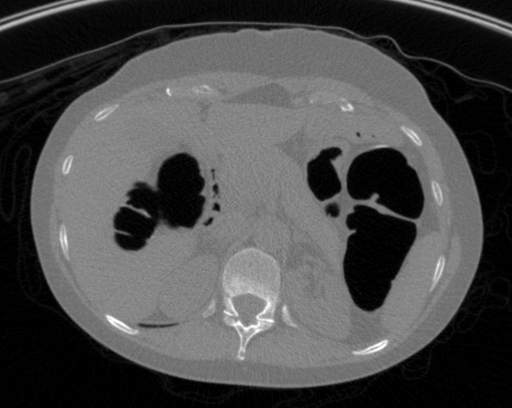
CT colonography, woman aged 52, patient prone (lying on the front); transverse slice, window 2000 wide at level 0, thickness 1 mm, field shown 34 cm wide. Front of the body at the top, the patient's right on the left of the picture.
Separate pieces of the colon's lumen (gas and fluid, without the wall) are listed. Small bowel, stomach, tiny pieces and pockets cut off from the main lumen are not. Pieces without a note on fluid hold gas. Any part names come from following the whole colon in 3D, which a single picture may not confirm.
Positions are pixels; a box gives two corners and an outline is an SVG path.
Height: about 15 cm above the top of the iliac crests. Colon lumen: 3 pieces.
1. Right colic (hepatic) flexure, on the patient's right: outline M179 154L195 161L198 175L203 180L197 194L203 197L199 215L191 226L172 225L166 218L158 217L142 245L123 247L116 235H132L116 227L115 220L121 209L152 218L145 208L128 203L130 192L138 189V184L157 192L161 168Z; 2.8 cm wide.
2. Descending colon running into the splenic flexure, on the patient's left: x1=344 y1=206 x2=415 y2=310; 3.7 cm wide.
3. Splenic flexure, on the patient's left: x1=347 y1=149 x2=422 y2=217; 3.0 cm wide.
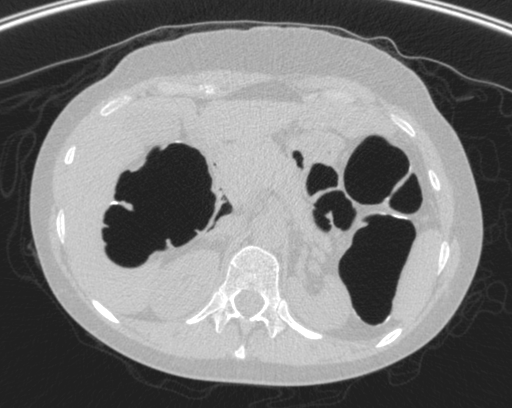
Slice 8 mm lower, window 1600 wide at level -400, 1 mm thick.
4 separate pieces of colon lumen.
1. Right colic (hepatic) flexure, on the patient's right: x1=103 y1=144 x2=214 y2=266; 5.1 cm wide.
2. Descending colon near the splenic flexure, on the patient's left: outline M375 215L409 221L414 237L399 271L388 313L380 322L370 323L354 307L339 266L355 234L369 224L367 218Z; 3.8 cm wide; gas-filled; some tagged residue lies along the wall.
3. Splenic flexure, on the patient's left: x1=344 y1=136 x2=408 y2=203; 3.4 cm wide.
4. Splenic flexure, on the patient's left: outline M412 175H414L416 178L421 200L418 207L414 211L404 212L391 206L390 200Z; 1.7 cm wide.
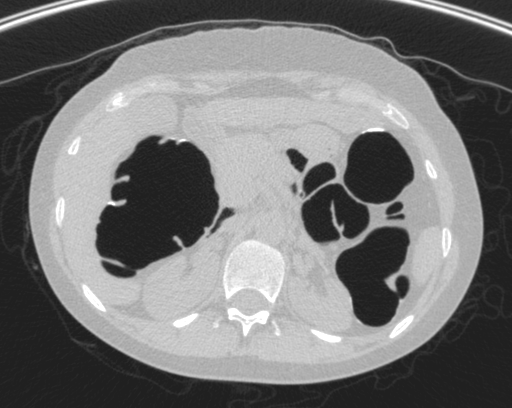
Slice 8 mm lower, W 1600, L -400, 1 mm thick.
The open lumen of the colon shows in 3 places.
1. Right colic (hepatic) flexure, on the patient's right: x1=97 y1=137 x2=217 y2=276; 5.6 cm wide.
2. Descending colon near the splenic flexure, on the patient's left: x1=336 y1=228 x2=408 y2=325; 3.0 cm wide.
3. Splenic flexure running into the transverse colon, on the patient's left: x1=344 y1=133 x2=412 y2=202; 4.0 cm wide; gas-filled; some tagged residue lies along the wall.